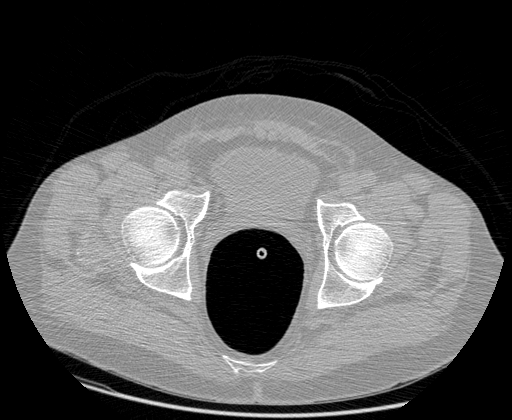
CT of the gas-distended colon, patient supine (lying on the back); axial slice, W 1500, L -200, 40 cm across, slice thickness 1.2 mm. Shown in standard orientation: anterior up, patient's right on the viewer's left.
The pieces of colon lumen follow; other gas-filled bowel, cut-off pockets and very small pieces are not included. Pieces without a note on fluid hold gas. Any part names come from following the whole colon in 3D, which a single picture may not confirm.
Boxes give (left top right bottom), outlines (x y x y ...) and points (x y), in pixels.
Level: about 14 cm below the top of the iliac crests. Colon lumen: one piece.
| Part | Side | Place | Width |
| --- | --- | --- | --- |
| rectum | near the midline | (206 229 303 353) | 7.3 cm |